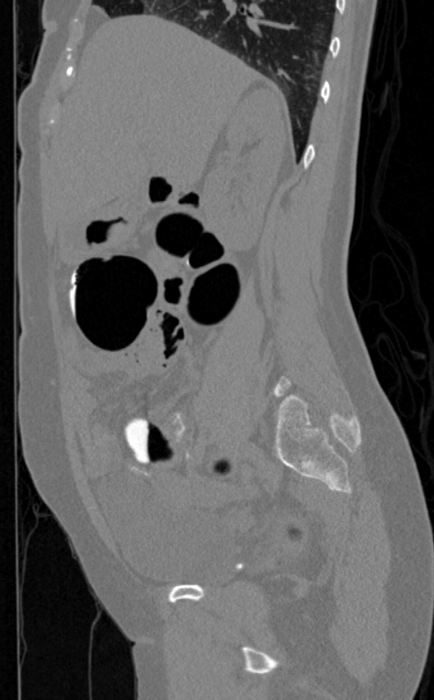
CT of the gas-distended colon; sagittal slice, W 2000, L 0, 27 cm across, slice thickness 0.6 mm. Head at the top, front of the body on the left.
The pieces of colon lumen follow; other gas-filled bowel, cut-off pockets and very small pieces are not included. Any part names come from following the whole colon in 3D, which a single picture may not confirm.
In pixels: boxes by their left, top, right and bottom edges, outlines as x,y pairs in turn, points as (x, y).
Patient prone: fluid settles along the front wall.
The plane lies 4 cm right of the midline. Colon lumen: 4 pieces.
Transverse colon at (l=70, t=256, r=156, b=350): 4.7 cm wide, 5% of it is fluid, tagged (780 HU), up to 6 mm deep, fluid at (l=70, t=271, r=78, b=318). Cecum at (l=125, t=422, r=169, b=461): 1.9 cm wide, about 60% fluid, contrast-tagged, about 960 HU, up to 16 mm deep, fluid at (l=125, t=422, r=150, b=461). Hepatic flexure at outline (173,214,189,216,201,225,202,233,212,234,222,248,219,258,195,268,190,263,191,250,180,256,159,245,156,236,158,224,166,216): 2.5 cm wide, filled with gas. Ascending colon near the hepatic flexure at (l=189, t=264, r=238, b=324): 2.7 cm wide, gas-filled, no fluid.